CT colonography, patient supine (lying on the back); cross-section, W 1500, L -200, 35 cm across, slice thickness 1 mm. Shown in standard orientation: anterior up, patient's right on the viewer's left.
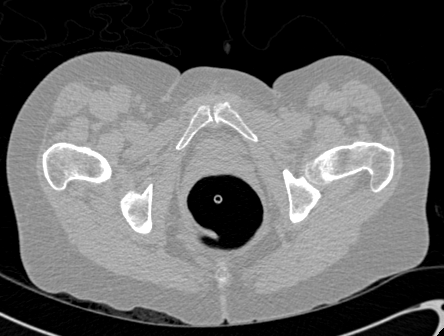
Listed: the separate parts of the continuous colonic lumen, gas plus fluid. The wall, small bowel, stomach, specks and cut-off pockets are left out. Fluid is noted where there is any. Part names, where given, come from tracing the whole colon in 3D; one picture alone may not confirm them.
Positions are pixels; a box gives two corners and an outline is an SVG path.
The slice lies about 14 cm below the iliac crests. One piece of colon lumen.
| Part | Side | Place | Width |
| --- | --- | --- | --- |
| rectum | near the midline | x1=187 y1=175 x2=262 y2=248 | 4.5 cm |